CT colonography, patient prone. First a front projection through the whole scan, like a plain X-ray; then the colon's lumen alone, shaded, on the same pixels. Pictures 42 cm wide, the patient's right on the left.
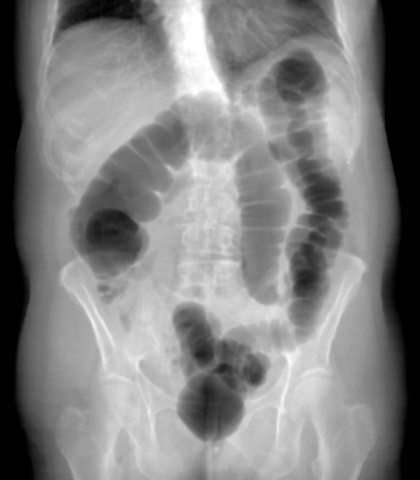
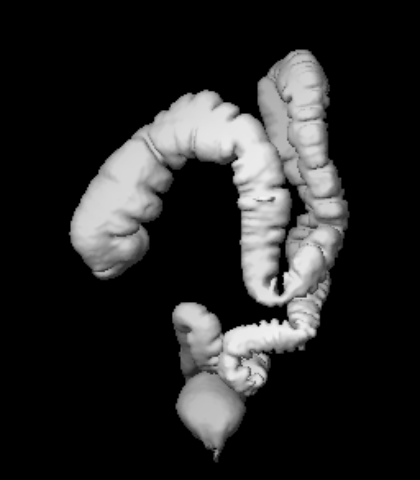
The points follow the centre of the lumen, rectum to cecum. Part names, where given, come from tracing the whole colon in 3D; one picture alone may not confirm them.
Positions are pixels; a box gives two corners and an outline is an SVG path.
Rectum: (x=215, y=458), (x=213, y=420), (x=214, y=402), (x=223, y=393).
Upper rectum or lowest sigmoid colon: (x=223, y=393), (x=201, y=373), (x=194, y=354).
Sigmoid colon: (x=194, y=354), (x=191, y=328), (x=190, y=316), (x=206, y=344), (x=217, y=362), (x=248, y=363), (x=254, y=368), (x=250, y=385), (x=228, y=362), (x=253, y=337), (x=293, y=339), (x=304, y=314), (x=305, y=308).
Junction of the sigmoid and descending colon: (x=305, y=308), (x=310, y=287), (x=306, y=260), (x=303, y=244).
Descending colon: (x=303, y=244), (x=322, y=209), (x=311, y=175), (x=287, y=145), (x=278, y=108), (x=278, y=84).
Splenic flexure: (x=278, y=84), (x=298, y=72), (x=304, y=87), (x=305, y=95).
Transverse colon: (x=305, y=95), (x=308, y=135), (x=316, y=170), (x=329, y=207), (x=325, y=241), (x=310, y=268), (x=285, y=298), (x=259, y=284), (x=260, y=244), (x=263, y=207), (x=260, y=167), (x=239, y=137), (x=212, y=130).
Hepatic flexure: (x=212, y=130), (x=180, y=130), (x=158, y=148).
Ascending colon: (x=158, y=148), (x=131, y=177), (x=120, y=193).
Cecum-ascending junction: (x=120, y=193), (x=95, y=222).
Cecum: (x=95, y=222), (x=109, y=250), (x=112, y=250).
Centerline length 170 cm. It holds 2,090 mL of gas and under 10 mL of fluid. The lumen is widest in the rectum (5.8 cm). The splenic flexure is 17 cm and the hepatic flexure 11 cm above the top of the iliac crests. The transverse colon dips 5 cm below the top of the iliac crests.